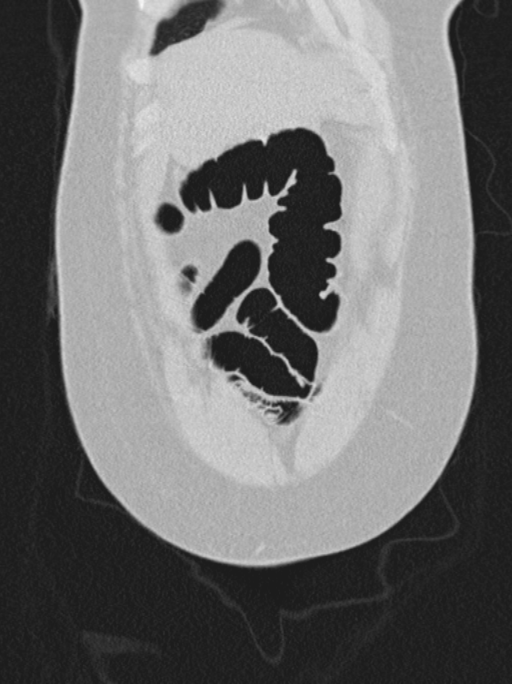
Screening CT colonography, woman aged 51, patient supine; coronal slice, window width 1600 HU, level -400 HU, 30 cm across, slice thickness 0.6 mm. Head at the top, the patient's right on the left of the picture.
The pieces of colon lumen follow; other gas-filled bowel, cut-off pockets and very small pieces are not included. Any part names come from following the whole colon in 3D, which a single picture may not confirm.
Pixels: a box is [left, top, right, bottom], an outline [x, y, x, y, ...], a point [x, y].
The open lumen of the colon shows in 2 places.
| Part | Side | Place | Width | Content |
| --- | --- | --- | --- | --- |
| right colic (hepatic) flexure running into the ascending colon | on the patient's right | [158, 205, 182, 231] | 1.3 cm | gas-filled, no fluid |
| transverse colon running into the right colic (hepatic) flexure | on the patient's left | outline [297, 128, 317, 135, 332, 160, 327, 174, 340, 184, 340, 215, 322, 224, 339, 236, 337, 253, 324, 258, 334, 275, 318, 292, 320, 299, 334, 294, 338, 302, 332, 323, 321, 331, 302, 323, 269, 279, 269, 258, 279, 241, 269, 220, 286, 211, 278, 201, 297, 182, 296, 168, 275, 194, 265, 179, 260, 196, 249, 198, 243, 182, 240, 201, 229, 208, 219, 207, 209, 187, 208, 209, 195, 202, 191, 211, 181, 194, 190, 173, 205, 162, 247, 142, 266, 146, 272, 135] | 3.4 cm | gas-filled, no fluid |